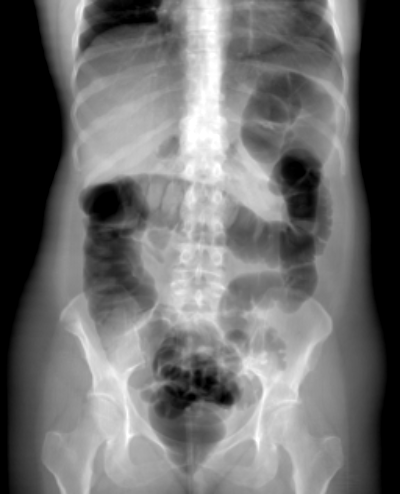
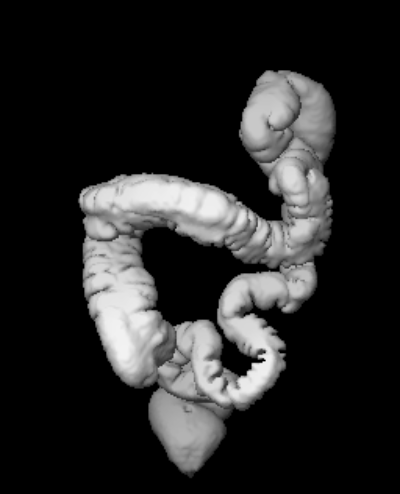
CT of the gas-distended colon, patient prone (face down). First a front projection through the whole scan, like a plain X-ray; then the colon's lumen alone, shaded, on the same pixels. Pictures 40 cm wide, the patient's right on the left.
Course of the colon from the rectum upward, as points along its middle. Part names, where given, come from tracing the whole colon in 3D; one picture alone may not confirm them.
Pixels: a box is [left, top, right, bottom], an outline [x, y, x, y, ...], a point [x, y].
Rectum: [185, 468], [175, 434], [182, 408], [201, 407].
Rectosigmoid region: [201, 407], [198, 381], [203, 374].
Sigmoid colon: [203, 374], [231, 386], [207, 387], [169, 380], [174, 345], [205, 337], [206, 371], [226, 399], [259, 384], [273, 351], [243, 332], [232, 308].
Junction of the sigmoid and descending colon: [232, 308], [260, 287], [297, 293], [303, 282].
Descending colon: [303, 282], [296, 257], [298, 220], [299, 183], [303, 146], [313, 116], [311, 106].
Splenic flexure: [311, 106], [281, 88], [262, 110].
Transverse colon: [262, 110], [257, 139], [277, 157], [298, 175], [289, 179], [309, 203], [305, 238], [270, 244], [244, 228], [210, 217], [176, 201], [137, 197], [120, 204].
Hepatic flexure: [120, 204], [104, 197], [119, 212].
Ascending colon: [119, 212], [116, 246], [113, 274].
Upper cecum or lowest ascending colon: [113, 274], [121, 310].
Cecum: [121, 310], [127, 344], [135, 349].
Length along the centre, lowest rectum to cecum: 172 cm. Gas 2,030 mL, fluid 160 mL. The largest share of the fluid, 70 mL, is in the transverse colon. The lumen is widest in the rectum (4.4 cm). Above the top of the iliac crests, the splenic flexure rises 20 cm and the hepatic flexure 9 cm.